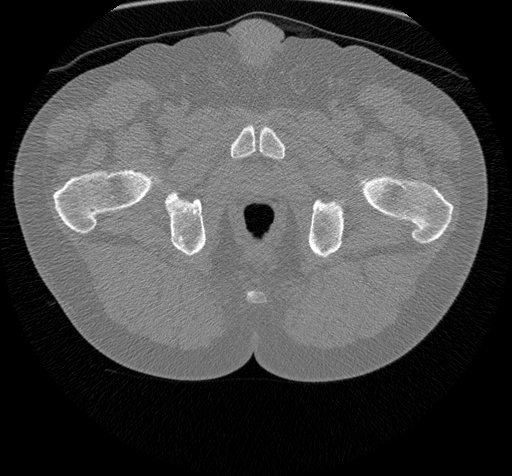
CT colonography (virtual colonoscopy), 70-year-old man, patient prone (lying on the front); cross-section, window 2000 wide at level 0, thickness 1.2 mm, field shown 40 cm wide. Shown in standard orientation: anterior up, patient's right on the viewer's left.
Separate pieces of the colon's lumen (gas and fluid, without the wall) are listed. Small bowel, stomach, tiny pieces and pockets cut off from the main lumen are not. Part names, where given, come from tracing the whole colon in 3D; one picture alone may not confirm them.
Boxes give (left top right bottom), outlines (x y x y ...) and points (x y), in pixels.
The slice lies about 17 cm below the top of the iliac crests. One piece of colon lumen.
1. Rectum, near the midline: (244 204 273 237); 2.0 cm wide; gas only.